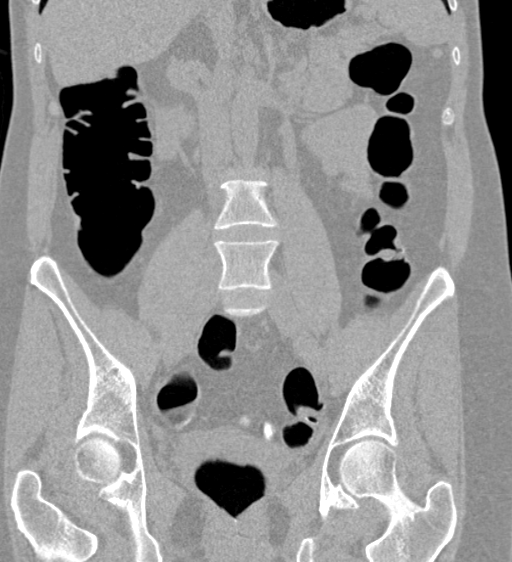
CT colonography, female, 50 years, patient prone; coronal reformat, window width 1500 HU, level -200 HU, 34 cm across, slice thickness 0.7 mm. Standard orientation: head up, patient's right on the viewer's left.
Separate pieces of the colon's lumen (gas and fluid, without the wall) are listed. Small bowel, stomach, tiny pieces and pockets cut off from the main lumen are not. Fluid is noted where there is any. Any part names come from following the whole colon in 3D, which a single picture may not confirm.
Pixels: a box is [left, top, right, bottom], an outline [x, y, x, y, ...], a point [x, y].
The open lumen of the colon shows in 12 places.
Hepatic flexure running into the ascending colon, on the patient's right, at [60, 67, 153, 275]: 4.2 cm wide. Sigmoid colon, on the patient's right, at [158, 381, 196, 409]: 1.5 cm wide. Rectum, near the midline, at [196, 462, 263, 516]: 2.9 cm wide. Sigmoid colon, near the midline, at [198, 315, 235, 368]: 2.1 cm wide. Sigmoid colon, near the midline, at outline [299, 367, 306, 370, 312, 378, 317, 394, 316, 403, 321, 405, 319, 409, 306, 404, 294, 404, 293, 413, 288, 407, 284, 396, 284, 383, 289, 373]: 2.1 cm wide. Sigmoid colon, near the midline, at [284, 422, 311, 445]: 1.3 cm wide. Splenic flexure, on the patient's left, at [349, 43, 411, 94]: 2.8 cm wide. Descending colon, on the patient's left, at outline [368, 209, 374, 209, 378, 215, 378, 222, 374, 225, 373, 230, 379, 229, 383, 226, 393, 227, 395, 230, 395, 235, 391, 242, 394, 248, 382, 247, 374, 253, 368, 253, 366, 251, 365, 248, 372, 235, 372, 232, 370, 230, 363, 229, 362, 218]: 1.3 cm wide. Junction of the sigmoid and descending colon, on the patient's left, at [362, 258, 409, 291]: 1.9 cm wide. Transverse colon near the splenic flexure, on the patient's left, at [368, 117, 411, 175]: 2.8 cm wide. Transverse colon, on the patient's left, at [380, 182, 406, 206]: 1.4 cm wide. Transverse colon near the splenic flexure, on the patient's left, at [387, 92, 412, 112]: 1.3 cm wide.